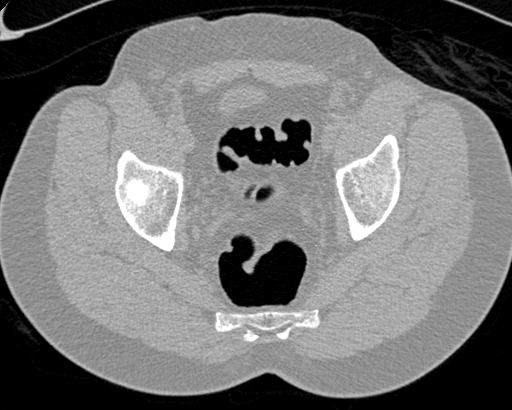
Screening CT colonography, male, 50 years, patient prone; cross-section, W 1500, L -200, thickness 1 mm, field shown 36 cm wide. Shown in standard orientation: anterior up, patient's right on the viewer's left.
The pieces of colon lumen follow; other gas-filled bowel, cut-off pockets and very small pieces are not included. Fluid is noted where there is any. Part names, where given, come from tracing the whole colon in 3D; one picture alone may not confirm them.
Boxes give (left top right bottom), outlines (x y x y ...) and points (x y), in pixels.
The slice lies about 11 cm below the top of the iliac crests. 3 separate pieces of colon lumen.
1. Sigmoid colon, near the midline: (218 152 237 170); 0.8 cm wide.
2. Rectum near the sigmoid colon, near the midline: (219 237 305 306); 3.2 cm wide.
3. Sigmoid colon, near the midline: outline (285 120 295 123 304 120 309 125 309 140 305 139 302 142 302 147 308 155 298 164 291 159 288 165 285 165 277 162 275 158 269 163 254 162 246 153 240 156 228 144 220 146 221 139 232 128 241 131 253 128 254 139 259 142 263 139 261 129 268 127 277 142 285 142 288 139 288 134 282 129); 1.7 cm wide.
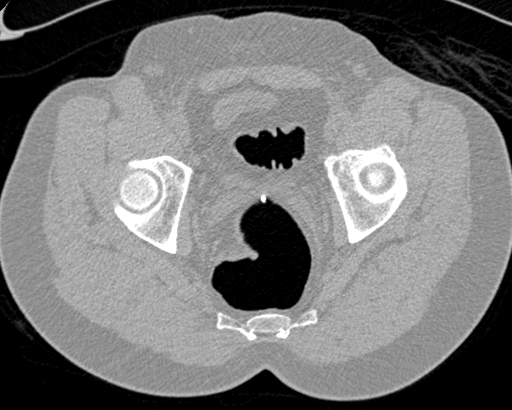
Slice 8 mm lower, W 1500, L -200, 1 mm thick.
The open lumen of the colon shows in 2 places.
1. Rectum, near the midline: outline (267 200 283 209 302 234 310 256 308 274 300 296 289 307 236 308 214 287 213 275 223 262 258 258 258 251 245 239 241 223 253 205 265 204); 3.9 cm wide.
2. Sigmoid colon, near the midline: (236 127 303 168); 1.8 cm wide.
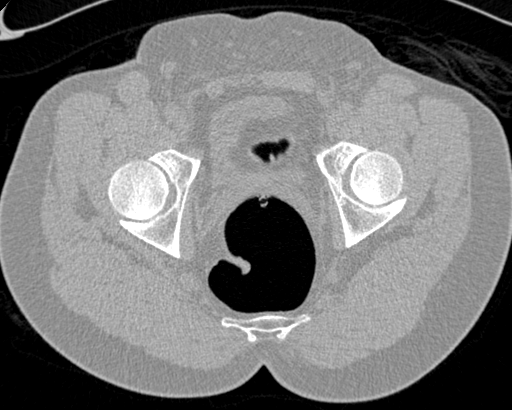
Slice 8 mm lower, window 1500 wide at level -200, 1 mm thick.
The open lumen of the colon shows in 2 places.
1. Rectum, near the midline: (209 197 314 311); 4.7 cm wide.
2. Sigmoid colon, near the midline: outline (283 141 287 143 284 149 282 151 279 150 275 154 272 151 270 151 267 156 268 159 264 159 257 154 255 150 261 144 264 145 267 143 277 145); 0.8 cm wide.